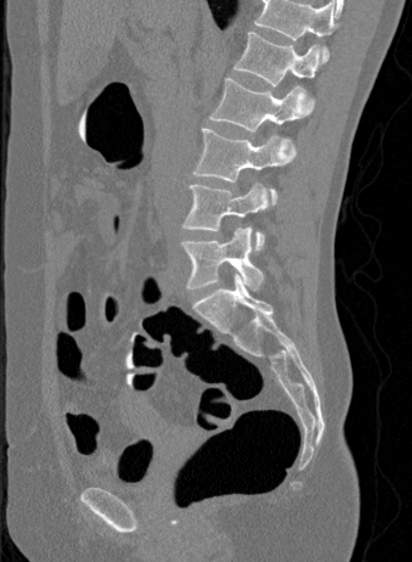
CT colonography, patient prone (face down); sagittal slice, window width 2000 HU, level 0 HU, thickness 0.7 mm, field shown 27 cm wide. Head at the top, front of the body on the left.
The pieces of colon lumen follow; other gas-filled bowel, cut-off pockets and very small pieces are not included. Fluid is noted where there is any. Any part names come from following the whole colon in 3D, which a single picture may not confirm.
Boxes give (left top right bottom), outlines (x y x y ...) and points (x y), in pixels.
The plane lies 2 cm right of the midline. The open lumen of the colon shows in 7 places.
Transverse colon at (79 83 142 168): 3.7 cm wide, fluid fills about 5%, contrast-tagged, about 840 HU, up to 6 mm deep, fluid at (79 114 87 139). Sigmoid colon at outline (133 333 136 333 137 336 143 337 145 339 141 342 144 347 153 350 159 350 161 362 158 365 153 366 140 364 135 365 134 368 128 368 127 356 129 353 129 348 130 345 134 345 136 343 134 341 131 341): 1.3 cm wide, 20% of it is fluid, contrast-tagged, about 780 HU, up to 6 mm deep, fluid at (127 345 135 368). Sigmoid colon at (127 373 153 389): 0.9 cm wide, about 30% fluid, contrast-tagged, about 790 HU, up to 6 mm deep, fluid at (127 373 135 386). Sigmoid colon at outline (172 307 197 322 197 335 209 331 211 350 225 345 255 367 262 382 254 396 239 399 224 382 202 379 187 368 187 351 179 355 172 352 172 336 168 332 163 333 162 341 149 334 143 321): 2.3 cm wide. Rectum at outline (268 410 288 415 299 434 296 455 291 465 284 468 282 481 265 492 214 494 180 506 176 499 179 473 207 440 232 429 248 412): 4.6 cm wide. Sigmoid colon at (198 414 216 428): 0.4 cm wide. Sigmoid colon at outline (210 388 218 389 221 392 221 396 212 398 210 402 214 404 221 403 228 405 229 411 227 416 217 416 210 413 206 413 205 411 200 409 202 394 205 390): 0.9 cm wide.